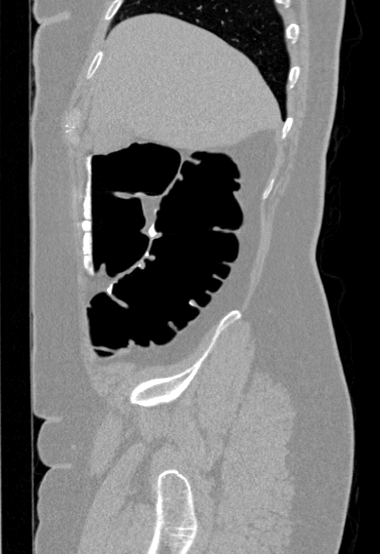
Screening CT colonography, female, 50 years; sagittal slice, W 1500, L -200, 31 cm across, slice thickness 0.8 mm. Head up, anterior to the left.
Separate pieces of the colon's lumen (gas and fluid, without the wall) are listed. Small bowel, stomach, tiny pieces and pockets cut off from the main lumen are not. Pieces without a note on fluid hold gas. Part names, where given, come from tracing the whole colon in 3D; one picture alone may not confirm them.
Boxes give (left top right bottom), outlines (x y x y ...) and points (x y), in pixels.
Position: prone (lying on the front), as the fluid layers on the anterior side.
The plane lies 11 cm right of the midline. 2 separate pieces of colon lumen.
| Part | Place | Width | Content |
| --- | --- | --- | --- |
| transverse colon | outline (133 143 171 148 178 153 179 164 161 193 111 191 116 198 139 199 144 218 139 231 148 238 147 246 137 260 113 276 107 273 105 262 91 273 84 266 82 253 86 157 105 156) | 4.6 cm | 10% of it is fluid, contrast-tagged, about 570 HU, up to 11 mm deep, fluid at (81 155 94 273) |
| stretch from the right colic (hepatic) flexure to the cecum | outline (195 152 223 154 238 172 232 178 239 187 231 192 241 223 211 228 237 240 235 258 221 261 228 273 211 274 221 284 204 291 210 298 203 306 194 298 187 301 198 313 185 326 167 321 175 334 164 343 149 339 141 345 129 338 117 348 93 344 90 301 104 293 129 307 112 293 114 284 137 267 144 269 145 259 156 258 150 250 163 233 149 230 163 197 184 178 184 162 201 162 192 157) | 5.2 cm | a little fluid, tagged (760 HU), up to 7 mm deep, fluid at (149 227 156 232) |